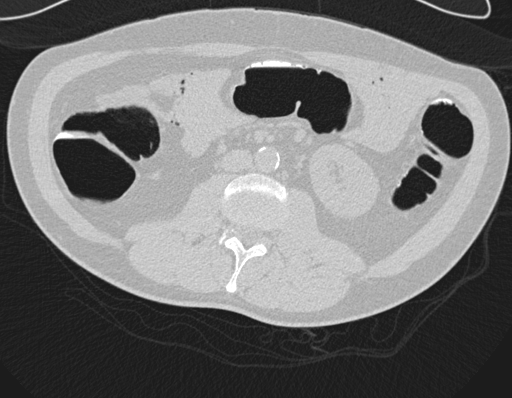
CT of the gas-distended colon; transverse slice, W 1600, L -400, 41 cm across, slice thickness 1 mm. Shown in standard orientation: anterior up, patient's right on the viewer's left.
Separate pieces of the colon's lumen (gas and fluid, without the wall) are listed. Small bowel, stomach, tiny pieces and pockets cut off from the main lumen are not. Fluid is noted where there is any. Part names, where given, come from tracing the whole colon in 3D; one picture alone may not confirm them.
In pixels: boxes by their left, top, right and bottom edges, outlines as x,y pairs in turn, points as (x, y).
The fluid lies against the front wall of the bowel, so the patient is prone (lying on the front).
Height: about 5 cm above the top of the iliac crests. 6 separate pieces of colon lumen.
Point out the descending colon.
On the patient's left, outline (412,168,417,168,429,177,434,181,435,186,430,193,425,193,425,198,421,202,417,202,407,208,401,208,395,204,393,197,396,190,401,186,402,180), 2.1 cm wide; on the patient's left, outline (423,155,432,158,441,166,439,174,437,176,419,166,418,159), 1.1 cm wide; on the patient's left, (l=422, t=99, r=472, b=157), 3.3 cm wide, about 5% fluid, tagged bright, near 350 HU, up to 5 mm deep, fluid at (l=433, t=99, r=450, b=104).
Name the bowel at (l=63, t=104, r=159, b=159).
Ascending colon, 3.3 cm wide, almost all gas.
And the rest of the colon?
Ascending colon, on the patient's right, (l=53, t=133, r=134, b=200), 4.3 cm wide, a little fluid, tagged (540 HU), up to 6 mm deep, fluid at (l=57, t=133, r=71, b=139).
Transverse colon, on the patient's left, (l=233, t=61, r=350, b=132), 4.4 cm wide, 5% of it is fluid, tagged (490 HU), up to 7 mm deep, fluid at (l=251, t=61, r=309, b=69).